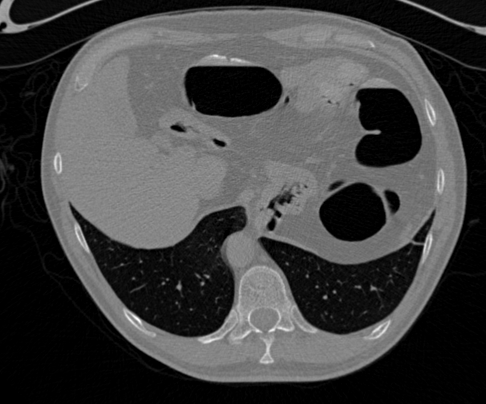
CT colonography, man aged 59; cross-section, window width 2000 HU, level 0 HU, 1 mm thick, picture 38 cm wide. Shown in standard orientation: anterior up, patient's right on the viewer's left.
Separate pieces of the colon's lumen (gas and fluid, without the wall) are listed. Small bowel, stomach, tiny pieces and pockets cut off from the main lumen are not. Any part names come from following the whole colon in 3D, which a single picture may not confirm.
Positions are pixels; a box gives two corners and an outline is an SVG path.
The fluid lies against the front wall of the bowel, so the patient is prone.
Height: about 18 cm above the iliac crests. 4 separate pieces of colon lumen.
1. Colon, near the midline: x1=185 y1=54 x2=281 y2=116; 4.7 cm wide; 10% of it is fluid, about 160 HU, up to 10 mm deep, fluid at x1=192 y1=54 x2=257 y2=66.
2. Colon, on the patient's left: x1=320 y1=183 x2=384 y2=240; 4.2 cm wide; filled with gas.
3. Colon, on the patient's left: x1=356 y1=78 x2=420 y2=166; 3.5 cm wide; 5% of it is fluid, about 120 HU, up to 9 mm deep, fluid at x1=361 y1=78 x2=395 y2=89.
4. Colon, on the patient's left: x1=385 y1=191 x2=398 y2=211; 0.7 cm wide; gas-filled, no fluid.
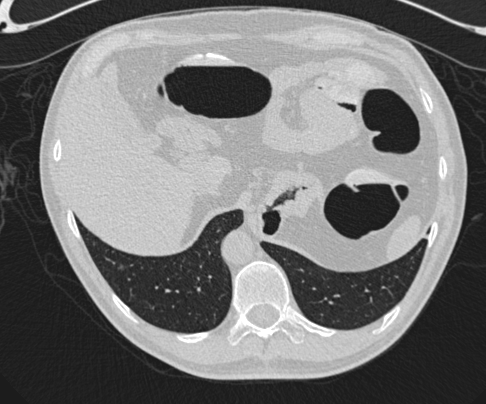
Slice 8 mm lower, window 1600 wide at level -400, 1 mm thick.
Colon lumen: 3 pieces.
1. Colon, on the patient's right: x1=165 y1=53 x2=270 y2=117; 4.9 cm wide; 15% of it is fluid, near 140 HU, up to 12 mm deep, fluid at x1=178 y1=53 x2=243 y2=67.
2. Colon, on the patient's left: x1=324 y1=170 x2=407 y2=238; 4.6 cm wide; 20% of it is fluid, about 110 HU, up to 14 mm deep, fluid at x1=342 y1=170 x2=402 y2=187.
3. Colon, on the patient's left: x1=362 y1=89 x2=418 y2=152; 3.2 cm wide; gas only.
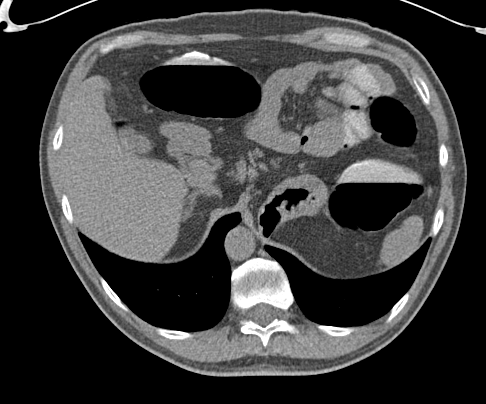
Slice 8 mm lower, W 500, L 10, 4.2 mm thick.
The open lumen of the colon shows in 3 places.
1. Colon, on the patient's right: x1=142 y1=51 x2=258 y2=116; 4.8 cm wide; fluid fills about 15%, near 140 HU, up to 13 mm deep, fluid at x1=162 y1=51 x2=232 y2=67.
2. Colon, on the patient's left: x1=331 y1=160 x2=419 y2=229; 4.7 cm wide; about 35% fluid, about 130 HU, up to 21 mm deep, fluid at x1=337 y1=160 x2=419 y2=186.
3. Colon, on the patient's left: x1=372 y1=99 x2=414 y2=144; 2.5 cm wide; gas-filled, no fluid.